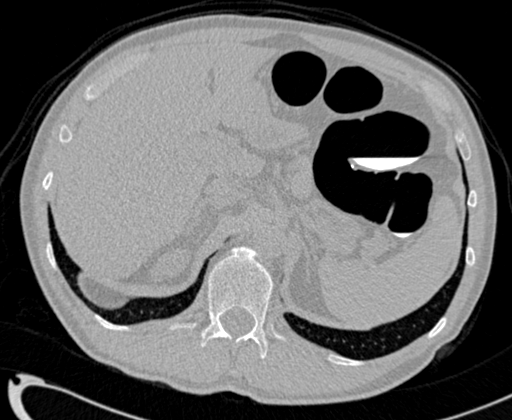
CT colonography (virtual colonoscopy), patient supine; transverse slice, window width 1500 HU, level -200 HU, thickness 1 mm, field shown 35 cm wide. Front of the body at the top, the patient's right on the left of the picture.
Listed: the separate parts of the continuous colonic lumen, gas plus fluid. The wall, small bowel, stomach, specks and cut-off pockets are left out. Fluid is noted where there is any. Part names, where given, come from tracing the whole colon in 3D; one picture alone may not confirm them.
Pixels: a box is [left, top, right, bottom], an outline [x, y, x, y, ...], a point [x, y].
Height: about 12 cm above the iliac crests. 3 separate pieces of colon lumen.
1. Transverse colon, on the patient's left: [272, 52, 325, 105]; 3.4 cm wide.
2. Splenic flexure running into the transverse colon, on the patient's left: [313, 111, 431, 237]; 3.8 cm wide; fluid fills about 5%, tagged bright, near 930 HU, up to 10 mm deep, fluid at [354, 156, 417, 169] and [393, 232, 413, 237].
3. Transverse colon, on the patient's left: [324, 67, 382, 112]; 3.0 cm wide.